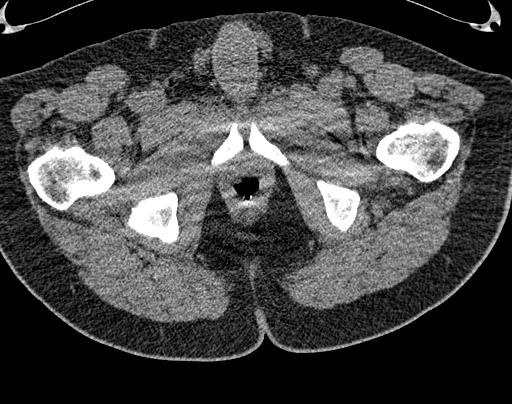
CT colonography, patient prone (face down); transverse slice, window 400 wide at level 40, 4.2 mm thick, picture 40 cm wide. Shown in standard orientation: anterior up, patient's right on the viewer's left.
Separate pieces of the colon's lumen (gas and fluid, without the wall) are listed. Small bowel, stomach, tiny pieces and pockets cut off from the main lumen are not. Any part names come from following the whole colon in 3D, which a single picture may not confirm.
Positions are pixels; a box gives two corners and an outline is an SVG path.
Level: about 19 cm below the top of the iliac crests. The open lumen of the colon shows in one place.
| Part | Side | Place | Width | Content |
| --- | --- | --- | --- | --- |
| rectum | near the midline | x1=237 y1=181 x2=256 y2=194 | 0.6 cm | no fluid |